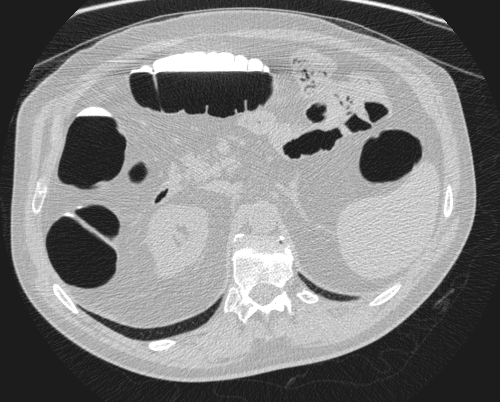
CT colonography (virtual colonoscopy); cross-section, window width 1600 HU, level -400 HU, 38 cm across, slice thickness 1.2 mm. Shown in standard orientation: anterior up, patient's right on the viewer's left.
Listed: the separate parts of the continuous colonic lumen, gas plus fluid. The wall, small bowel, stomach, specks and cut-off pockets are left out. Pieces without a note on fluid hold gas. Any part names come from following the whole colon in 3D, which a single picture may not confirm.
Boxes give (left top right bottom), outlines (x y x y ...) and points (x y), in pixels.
Patient prone (face down): fluid settles along the anterior wall.
The slice lies about 12 cm above the iliac crests. 6 separate pieces of colon lumen.
1. Ascending colon near the right colic (hepatic) flexure, on the patient's right: (46 217 115 287); 4.1 cm wide.
2. Transverse colon, on the patient's right: (58 108 125 188); 4.5 cm wide; 5% of it is fluid, tagged bright, near 1230 HU, up to 8 mm deep, fluid at (78 108 109 117).
3. Right colic (hepatic) flexure, on the patient's right: outline (91 206 103 207 115 216 118 221 116 234 107 235 102 233 76 212 77 210); 1.7 cm wide.
4. Transverse colon near the right colic (hepatic) flexure, on the patient's right: (129 164 145 180); 1.1 cm wide.
5. Transverse colon, on the patient's right: (130 52 271 117); 4.4 cm wide; fluid fills about 30%, tagged bright, near 1030 HU, up to 18 mm deep, fluid at (133 52 268 74).
6. Descending colon, on the patient's left: (360 130 421 181); 3.4 cm wide.